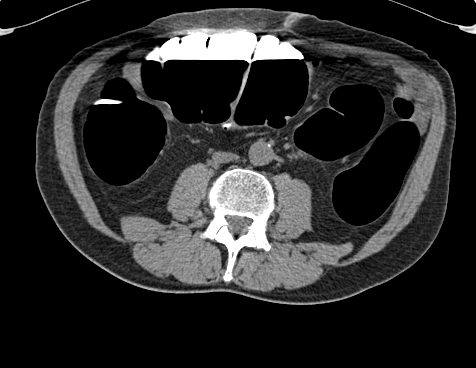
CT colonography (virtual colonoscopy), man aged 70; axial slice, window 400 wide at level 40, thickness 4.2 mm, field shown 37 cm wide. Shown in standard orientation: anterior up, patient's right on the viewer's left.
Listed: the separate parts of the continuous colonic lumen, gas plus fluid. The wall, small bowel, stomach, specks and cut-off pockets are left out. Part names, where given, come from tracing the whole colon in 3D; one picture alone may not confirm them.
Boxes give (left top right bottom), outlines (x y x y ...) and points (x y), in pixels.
The fluid lies against the anterior wall of the bowel, so the patient is prone (face down).
The slice lies about 3 cm above the top of the iliac crests. The open lumen of the colon shows in 4 places.
Loop of colon, on the patient's right, at (85 83 164 183): 5.5 cm wide, a little fluid, tagged bright, near 870 HU, up to 5 mm deep, fluid at (97 99 114 105). Loop of colon, across the midline, at (143 32 306 126): 5.8 cm wide, about 30% fluid, tagged bright, near 850 HU, up to 26 mm deep, fluid at (147 32 302 64). Loop of colon, on the patient's left, at outline (361 86 372 89 382 103 380 122 362 145 342 155 325 158 297 144 297 130 320 111 329 110 343 118 347 116 331 103 337 90): 3.5 cm wide, filled with gas. Loop of colon, on the patient's left, at outline (401 124 409 124 415 130 417 143 397 191 373 219 362 223 345 219 334 202 336 179 357 167 381 138): 4.2 cm wide, gas-filled, no fluid.